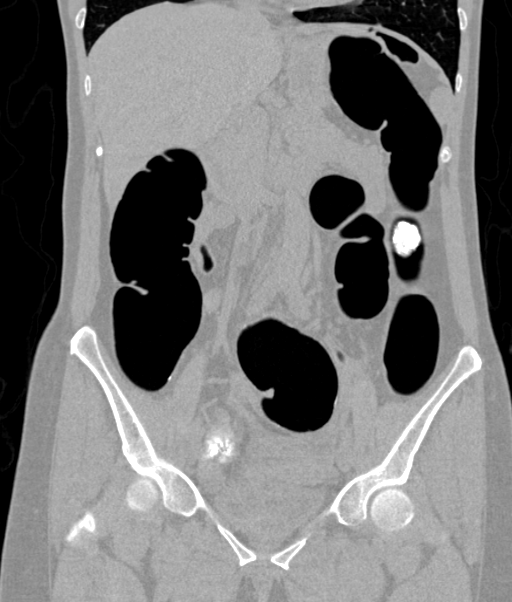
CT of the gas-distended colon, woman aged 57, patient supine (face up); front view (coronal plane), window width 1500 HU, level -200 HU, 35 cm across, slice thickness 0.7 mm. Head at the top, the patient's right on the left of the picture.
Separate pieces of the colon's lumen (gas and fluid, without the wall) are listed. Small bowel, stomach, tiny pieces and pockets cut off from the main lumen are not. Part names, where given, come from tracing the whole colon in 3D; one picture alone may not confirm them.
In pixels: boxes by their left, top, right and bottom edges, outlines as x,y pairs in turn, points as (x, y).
8 separate pieces of colon lumen.
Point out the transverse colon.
On the patient's left, (l=392, t=221, r=422, b=279), 2.0 cm wide, 55% of it is fluid, tagged bright, near 1240 HU, fluid at (l=392, t=223, r=420, b=258).
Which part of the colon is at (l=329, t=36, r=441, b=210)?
Descending colon running into the splenic flexure, 4.7 cm wide, gas-filled, no fluid.
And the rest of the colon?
Hepatic flexure running into the ascending colon, on the patient's right, (l=110, t=150, r=205, b=389), 5.0 cm wide, no fluid.
Cecum, on the patient's right, (l=204, t=436, r=234, b=462), 1.1 cm wide, filled with fluid, tagged (480 HU).
Sigmoid colon near the rectum, near the midline, (l=238, t=320, r=337, b=431), 4.4 cm wide, gas-filled, no fluid.
Sigmoid colon, on the patient's left, (l=310, t=176, r=363, b=229), 3.1 cm wide, gas only.
Sigmoid colon, on the patient's left, (l=335, t=214, r=388, b=318), 3.4 cm wide, filled with gas.
Junction of the sigmoid and descending colon, on the patient's left, (l=384, t=295, r=438, b=393), 3.5 cm wide, no fluid.